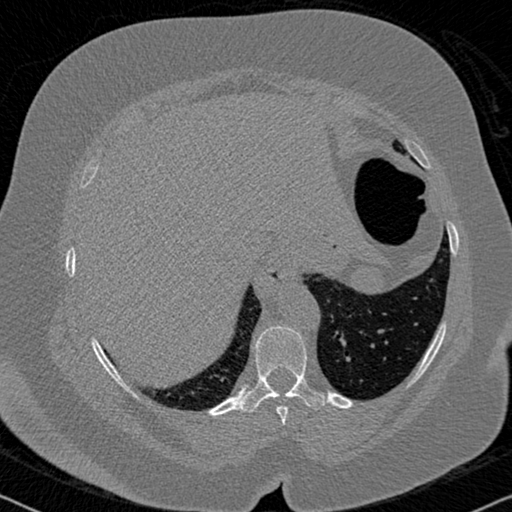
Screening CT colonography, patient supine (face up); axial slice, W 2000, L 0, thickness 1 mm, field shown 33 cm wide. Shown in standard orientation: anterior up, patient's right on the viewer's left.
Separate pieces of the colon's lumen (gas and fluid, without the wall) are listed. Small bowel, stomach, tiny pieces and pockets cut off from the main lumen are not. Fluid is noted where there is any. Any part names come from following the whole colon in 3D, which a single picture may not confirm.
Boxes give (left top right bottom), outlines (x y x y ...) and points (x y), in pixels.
The slice lies about 16 cm above the iliac crests. The open lumen of the colon shows in one place.
1. Loop of colon, on the patient's left: (355 159 425 244); 3.9 cm wide.